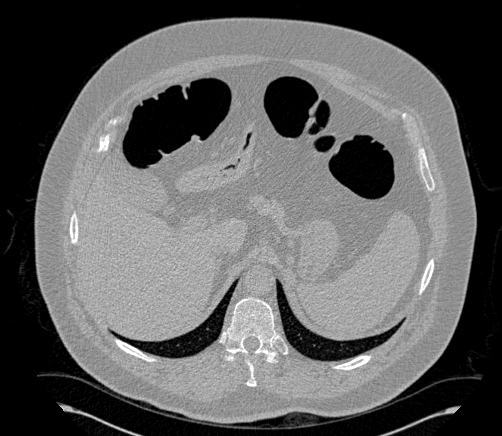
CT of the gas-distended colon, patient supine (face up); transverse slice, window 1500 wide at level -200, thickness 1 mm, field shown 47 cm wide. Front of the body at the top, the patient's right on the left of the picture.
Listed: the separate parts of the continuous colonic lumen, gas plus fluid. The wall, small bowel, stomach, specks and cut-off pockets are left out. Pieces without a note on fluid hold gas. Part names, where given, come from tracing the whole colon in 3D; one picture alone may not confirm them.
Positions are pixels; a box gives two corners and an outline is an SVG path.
Height: about 18 cm above the iliac crests. Colon lumen: 5 pieces.
Transverse colon running into the right colic (hepatic) flexure, on the patient's right, at outline M211 78L223 82L230 92L228 110L215 128L204 139L193 133L189 140L169 152L158 148L161 157L146 167L131 164L123 141L135 108L150 98L158 100L159 94L178 85L187 100L186 89L192 82Z: 4.8 cm wide. Transverse colon near the splenic flexure, on the patient's left, at x1=264 y1=77 x2=317 y2=137: 4.3 cm wide. Splenic flexure running into the transverse colon, on the patient's left, at outline M322 101H324L328 107L327 120L324 126L318 127L317 132L311 133L310 129L313 124L317 123V118L315 115Z: 1.2 cm wide. Splenic flexure, on the patient's left, at x1=315 y1=136 x2=334 y2=151: 1.3 cm wide. Descending colon near the splenic flexure, on the patient's left, at x1=329 y1=136 x2=393 y2=198: 4.8 cm wide.